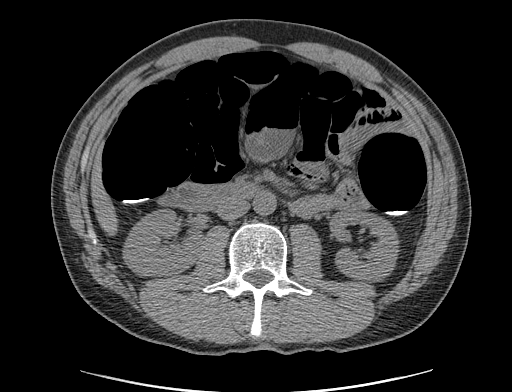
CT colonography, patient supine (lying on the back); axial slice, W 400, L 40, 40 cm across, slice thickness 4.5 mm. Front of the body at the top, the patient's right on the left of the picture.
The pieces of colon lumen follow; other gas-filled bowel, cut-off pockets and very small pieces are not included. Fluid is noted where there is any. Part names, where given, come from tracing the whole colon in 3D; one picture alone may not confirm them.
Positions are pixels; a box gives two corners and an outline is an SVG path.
The slice lies about 7 cm above the top of the iliac crests. The open lumen of the colon shows in 3 places.
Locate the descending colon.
On the patient's left, x1=359 y1=135 x2=425 y2=215, 4.8 cm wide, under 5% fluid, contrast-tagged, about 530 HU, up to 5 mm deep, fluid at x1=384 y1=209 x2=407 y2=215.
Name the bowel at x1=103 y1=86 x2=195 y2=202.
Ascending colon, 5.8 cm wide, a little fluid, contrast-tagged, about 320 HU, up to 5 mm deep, fluid at x1=132 y1=197 x2=149 y2=202.
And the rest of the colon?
Ascending colon near the right colic (hepatic) flexure, on the patient's right, x1=165 y1=83 x2=181 y2=96, 0.4 cm wide.